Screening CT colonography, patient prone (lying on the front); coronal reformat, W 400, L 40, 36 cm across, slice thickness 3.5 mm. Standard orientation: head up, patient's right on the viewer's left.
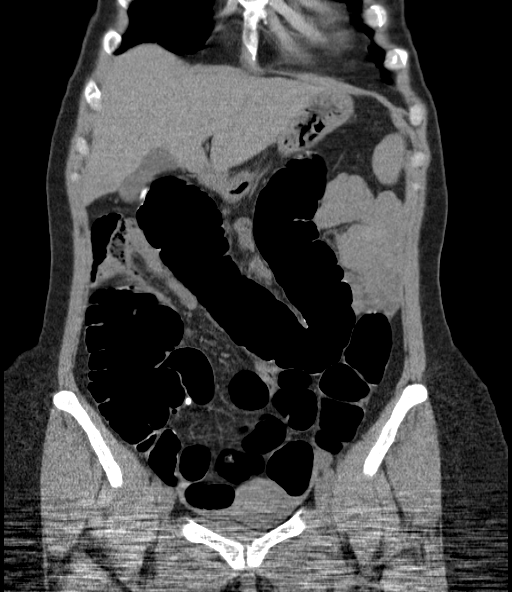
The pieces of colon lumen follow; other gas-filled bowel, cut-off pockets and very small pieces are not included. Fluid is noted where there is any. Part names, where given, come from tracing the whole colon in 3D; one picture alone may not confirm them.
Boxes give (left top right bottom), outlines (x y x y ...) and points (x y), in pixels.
Colon lumen: 8 pieces.
1. Cecum, on the patient's right: outline (105 291 149 295 151 304 129 309 133 317 158 307 178 316 181 335 162 349 152 370 188 348 205 358 211 374 209 396 199 401 182 372 163 364 164 371 176 374 181 401 166 406 162 425 147 420 150 431 134 442 100 408 112 397 97 400 89 387 95 381 90 373 109 370 90 367 91 356 108 348 89 349 87 341 88 329 106 324 104 318 88 322 89 309 103 305 95 295); 3.9 cm wide.
2. Transverse colon near the hepatic flexure, across the midline: outline (295 160 318 164 322 188 310 217 295 215 290 221 313 224 317 235 309 242 322 243 333 254 353 315 338 359 317 371 280 365 238 343 167 264 163 248 145 233 151 227 142 227 137 217 159 182 174 180 201 192 219 213 216 226 226 243 212 262 228 258 238 279 268 292 307 330 307 319 277 280 255 235 262 191); 4.5 cm wide; gas-filled; some tagged residue lies along the wall.
3. Sigmoid colon, near the midline: outline (254 458 259 459 258 468 253 468 252 471 248 473 244 478 232 479 232 477 224 471 225 467 229 467 227 466 234 467 244 463 245 461 247 461 250 464 252 462 251 460); 1.0 cm wide.
4. Sigmoid colon, on the patient's left: (268 442 311 494); 2.6 cm wide.
5. Sigmoid colon, on the patient's left: (319 435 337 449); 0.7 cm wide.
6. Junction of the sigmoid and descending colon, on the patient's left: outline (340 364 346 366 367 388 366 392 355 400 344 399 343 397 333 395 324 391 321 387 321 381 325 372 334 365); 2.1 cm wide.
7. Sigmoid colon near the descending colon, on the patient's left: (322 401 361 440); 2.2 cm wide.
8. Descending colon near the sigmoid colon, on the patient's left: (347 315 389 379); 2.6 cm wide.